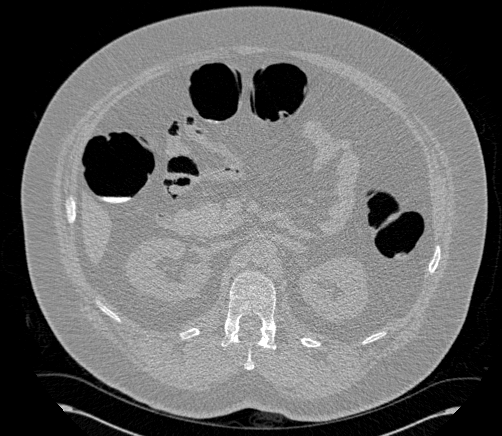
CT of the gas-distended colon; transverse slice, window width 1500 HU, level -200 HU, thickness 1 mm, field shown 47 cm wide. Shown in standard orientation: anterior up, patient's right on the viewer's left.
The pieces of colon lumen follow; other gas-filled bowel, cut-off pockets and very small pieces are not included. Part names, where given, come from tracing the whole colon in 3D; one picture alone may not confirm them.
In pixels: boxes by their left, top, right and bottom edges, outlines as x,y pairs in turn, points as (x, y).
Position: supine (lying on the back), as the fluid layers on the back side.
Level: about 12 cm above the top of the iliac crests. 5 separate pieces of colon lumen.
Ascending colon, on the patient's right, at (l=82, t=133, r=154, b=202): 5.5 cm wide, fluid fills about 5%, tagged bright, near 560 HU, up to 8 mm deep, fluid at (l=101, t=195, r=129, b=202). Transverse colon, on the patient's right, at (l=190, t=63, r=241, b=120): 4.4 cm wide, no fluid. Transverse colon, near the midline, at (l=253, t=63, r=306, b=120): 4.3 cm wide, gas only. Descending colon, on the patient's left, at outline (378,193,384,193,386,195,387,194,390,197,393,198,393,200,395,201,397,205,397,208,392,211,382,220,378,226,376,227,377,226,374,224,373,225,370,225,369,222,369,216,368,215,371,211,371,209,369,207,368,202,371,198): 2.1 cm wide, filled with gas. Descending colon, on the patient's left, at outline (406,212,415,212,420,215,423,222,422,232,409,251,395,251,389,257,383,254,377,247,375,238,379,231): 2.9 cm wide, no fluid.
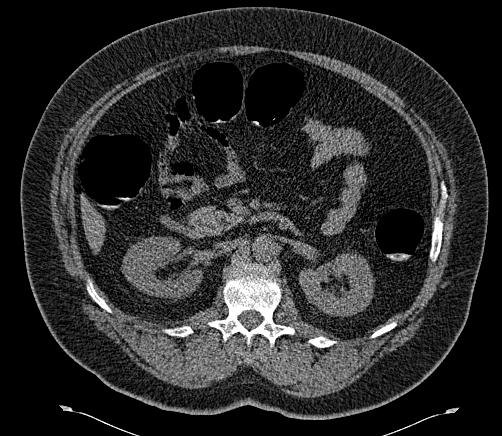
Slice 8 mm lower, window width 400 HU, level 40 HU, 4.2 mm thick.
4 separate pieces of colon lumen.
Ascending colon, on the patient's right, at (l=82, t=136, r=149, b=196): 5.0 cm wide, filled with gas. Transverse colon, on the patient's right, at (l=194, t=63, r=241, b=120): 4.3 cm wide, no fluid. Transverse colon, near the midline, at (l=247, t=64, r=302, b=125): 4.3 cm wide, no fluid. Descending colon, on the patient's left, at (l=377, t=210, r=422, b=260): 3.9 cm wide, about 10% fluid, untagged (90 HU), up to 9 mm deep, fluid at (l=386, t=251, r=409, b=260).
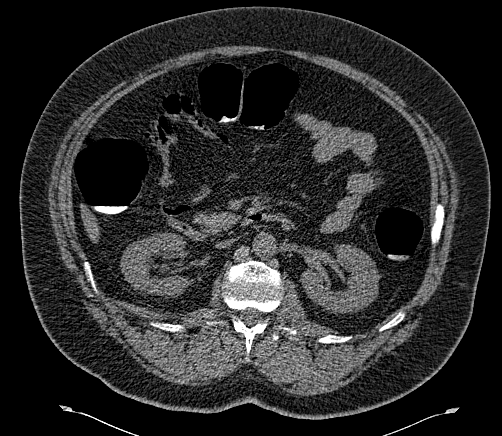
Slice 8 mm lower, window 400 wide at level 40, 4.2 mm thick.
4 separate pieces of colon lumen.
Ascending colon, on the patient's right, at (l=76, t=140, r=146, b=212): 4.8 cm wide, about 5% fluid, tagged bright, near 550 HU, up to 8 mm deep, fluid at (l=93, t=204, r=125, b=212). Transverse colon, on the patient's right, at (l=200, t=65, r=241, b=120): 3.7 cm wide, under 5% fluid, contrast-tagged, about 270 HU, up to 6 mm deep, fluid at (l=225, t=115, r=232, b=120). Transverse colon, near the midline, at (l=243, t=65, r=296, b=127): 3.8 cm wide, gas only. Descending colon, on the patient's left, at (l=377, t=209, r=422, b=259): 4.0 cm wide, fluid fills about 5%, not tagged, about 70 HU, up to 7 mm deep, fluid at (l=388, t=253, r=406, b=259).